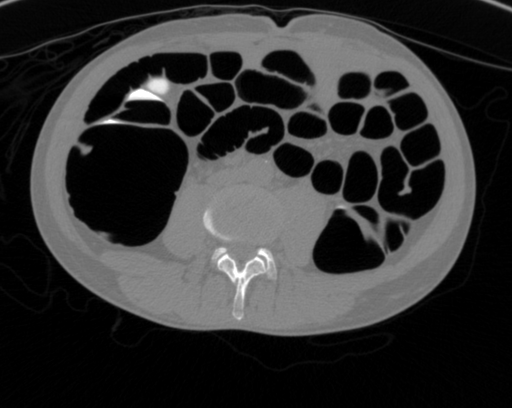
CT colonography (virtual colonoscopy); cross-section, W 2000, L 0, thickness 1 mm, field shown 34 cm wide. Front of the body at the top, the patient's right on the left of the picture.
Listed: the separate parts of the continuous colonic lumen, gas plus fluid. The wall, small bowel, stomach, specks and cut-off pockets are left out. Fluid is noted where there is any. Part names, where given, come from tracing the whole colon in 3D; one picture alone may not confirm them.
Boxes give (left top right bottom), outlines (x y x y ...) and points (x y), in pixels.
Patient prone (face down): fluid settles along the anterior wall.
Level: about 2 cm above the top of the iliac crests. 5 separate pieces of colon lumen.
Ascending colon near the cecum, on the patient's right, at (66 124 187 245): 6.5 cm wide, gas-filled; some tagged residue lies along the wall. Cecum near the ascending colon, on the patient's right, at outline (153 79 161 80 161 98 169 112 168 122 136 121 118 117 120 113 130 109 126 106 129 102 129 95 135 90 144 89 148 82): 2.2 cm wide, 40% of it is fluid, tagged (820 HU), up to 17 mm deep, fluid at (128 79 163 103). Descending colon, on the patient's left, at outline (337 210 341 210 344 216 356 223 367 243 372 242 380 249 383 259 379 264 343 272 325 271 318 267 314 259 314 249): 3.2 cm wide. Descending colon near the sigmoid colon, on the patient's left, at (355 206 376 222): 0.7 cm wide. Descending colon, on the patient's left, at (387 223 402 249): 1.0 cm wide.